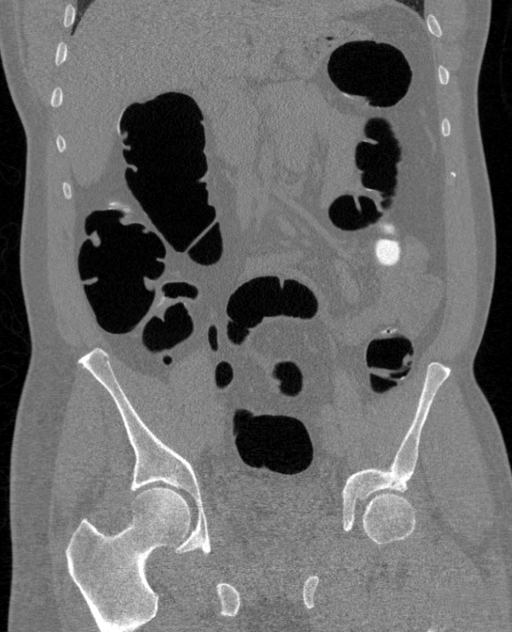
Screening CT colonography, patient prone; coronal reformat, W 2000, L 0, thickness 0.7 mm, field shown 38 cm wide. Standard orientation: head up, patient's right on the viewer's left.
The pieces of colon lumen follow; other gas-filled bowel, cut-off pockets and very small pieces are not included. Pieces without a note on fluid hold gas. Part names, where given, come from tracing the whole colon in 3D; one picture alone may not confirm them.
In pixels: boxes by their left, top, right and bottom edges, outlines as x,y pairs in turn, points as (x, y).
Colon lumen: 14 pieces.
1. Ascending colon, on the patient's right: (l=79, t=211, r=164, b=332); 4.2 cm wide.
2. Transverse colon running into the hepatic flexure, on the patient's right: (l=121, t=92, r=214, b=251); 5.4 cm wide; gas, with bright residue at its wall.
3. Upper cecum or lowest ascending colon, on the patient's right: outline (179,303,186,310,186,314,190,319,190,332,172,346,151,350,143,337,145,336,144,330,146,325,154,317,164,323,167,309); 2.0 cm wide.
4. Transverse colon, on the patient's right: outline (216,224,218,226,217,228,219,232,221,247,219,257,211,263,202,263,194,260,190,255,190,249,196,245); 1.9 cm wide.
5. Colon, on the patient's right: (l=209, t=327, r=216, b=348); 0.4 cm wide.
6. Sigmoid colon, near the midline: outline (259,277,276,277,281,290,286,280,297,282,313,295,315,310,309,317,282,312,263,315,259,322,245,328,247,332,241,340,234,341,228,334,228,324,234,322,227,311,230,298,245,283); 2.8 cm wide.
7. Sigmoid colon near the rectum, near the midline: (l=234, t=411, r=311, b=473); 3.9 cm wide.
8. Sigmoid colon, near the midline: (l=276, t=362, r=300, b=394); 1.4 cm wide.
9. Left colic (splenic) flexure, on the patient's left: (l=328, t=41, r=410, b=106); 4.1 cm wide.
10. Transverse colon, on the patient's left: (l=329, t=196, r=379, b=228); 2.0 cm wide.
11. Transverse colon, on the patient's left: (l=356, t=119, r=398, b=196); 2.4 cm wide.
12. Sigmoid-descending junction, on the patient's left: (l=367, t=338, r=412, b=369); 2.1 cm wide.
13. Sigmoid-descending junction, on the patient's left: (l=371, t=374, r=395, b=390); 0.9 cm wide.
14. Descending colon, on the patient's left: (l=375, t=239, r=400, b=266); 1.8 cm wide; filled with fluid, tagged (880 HU).